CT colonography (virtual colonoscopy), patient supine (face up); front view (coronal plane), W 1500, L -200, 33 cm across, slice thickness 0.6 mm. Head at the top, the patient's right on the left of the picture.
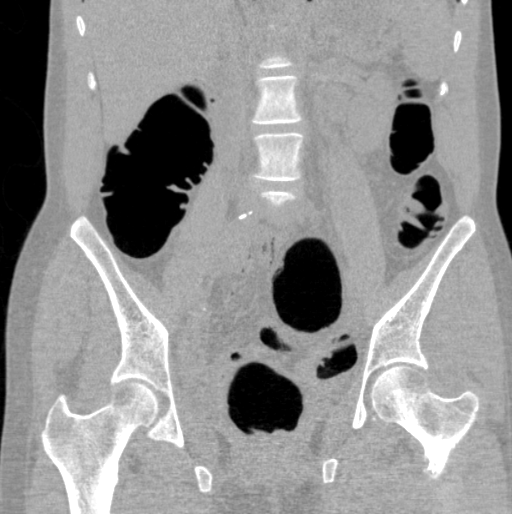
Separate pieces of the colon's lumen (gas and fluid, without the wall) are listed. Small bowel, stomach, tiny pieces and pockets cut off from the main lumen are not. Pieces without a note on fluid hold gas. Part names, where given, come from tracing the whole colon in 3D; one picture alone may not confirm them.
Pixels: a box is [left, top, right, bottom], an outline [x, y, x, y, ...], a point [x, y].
8 separate pieces of colon lumen.
Ascending colon near the hepatic flexure, on the patient's right, at outline [168, 95, 177, 97, 206, 122, 212, 143, 211, 160, 201, 163, 205, 170, 198, 173, 199, 181, 184, 177, 188, 189, 173, 182, 165, 186, 186, 196, 187, 200, 178, 205, 183, 214, 156, 251, 147, 256, 132, 256, 117, 246, 108, 226, 104, 198, 114, 192, 101, 190, 108, 155, 113, 147, 117, 153, 130, 155, 125, 145, 128, 138, 134, 131, 142, 130, 139, 125, 150, 107]: 4.5 cm wide. Hepatic flexure, on the patient's right, at [183, 87, 203, 106]: 0.7 cm wide. Rectum, near the midline, at [229, 363, 301, 432]: 3.6 cm wide. Sigmoid colon, on the patient's left, at [274, 240, 340, 331]: 4.2 cm wide. Descending colon, on the patient's left, at [390, 105, 432, 172]: 2.5 cm wide. Sigmoid-descending junction, on the patient's left, at outline [403, 223, 408, 223, 409, 225, 426, 232, 426, 235, 417, 244, 413, 246, 404, 245, 399, 237, 399, 233, 404, 230, 402, 225]: 1.2 cm wide. Sigmoid-descending junction, on the patient's left, at outline [425, 176, 433, 178, 438, 186, 440, 202, 433, 210, 428, 210, 420, 200, 413, 196, 415, 192, 421, 189, 419, 181, 422, 177]: 1.3 cm wide. Sigmoid-descending junction, on the patient's left, at [419, 215, 437, 230]: 0.8 cm wide.